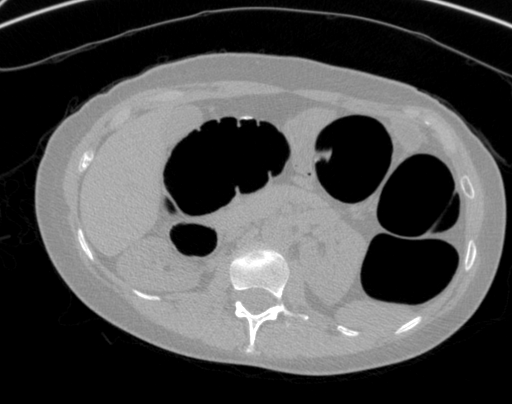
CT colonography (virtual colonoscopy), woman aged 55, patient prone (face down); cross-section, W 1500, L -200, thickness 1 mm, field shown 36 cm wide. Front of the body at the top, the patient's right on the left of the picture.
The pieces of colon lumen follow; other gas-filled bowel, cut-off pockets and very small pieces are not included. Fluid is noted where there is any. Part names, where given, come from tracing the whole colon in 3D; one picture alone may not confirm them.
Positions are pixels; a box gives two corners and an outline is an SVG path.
Height: about 12 cm above the top of the iliac crests. The open lumen of the colon shows in 4 places.
1. Loop of colon, on the patient's right: x1=164 y1=115 x2=288 y2=214; 5.0 cm wide; under 5% fluid, contrast-tagged, about 210 HU, up to 4 mm deep, fluid at x1=241 y1=115 x2=253 y2=120.
2. Loop of colon, on the patient's left: x1=316 y1=116 x2=391 y2=202; 4.1 cm wide.
3. Loop of colon, on the patient's left: x1=361 y1=234 x2=457 y2=303; 4.5 cm wide.
4. Loop of colon, on the patient's left: x1=378 y1=155 x2=458 y2=235; 4.4 cm wide.